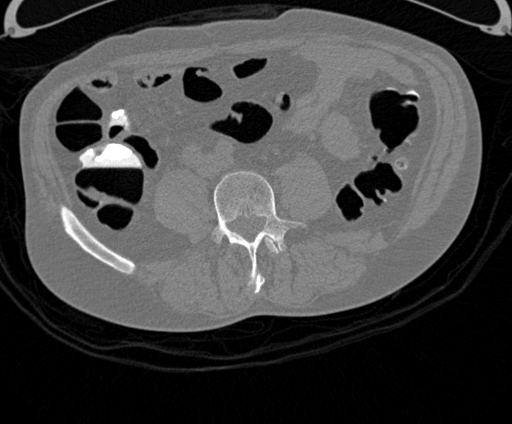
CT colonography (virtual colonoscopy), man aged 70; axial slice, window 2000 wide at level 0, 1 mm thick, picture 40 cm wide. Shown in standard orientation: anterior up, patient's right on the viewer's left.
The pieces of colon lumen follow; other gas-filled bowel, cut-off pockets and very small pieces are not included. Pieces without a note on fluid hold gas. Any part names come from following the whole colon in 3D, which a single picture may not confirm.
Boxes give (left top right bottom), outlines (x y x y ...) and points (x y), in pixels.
Position: prone (lying on the front), as the fluid layers on the anterior side.
Height: about 1 cm below the top of the iliac crests. The open lumen of the colon shows in 6 places.
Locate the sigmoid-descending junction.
On the patient's left, outline (347 185 355 192 362 202 362 205 358 208 360 214 355 218 352 217 349 219 344 215 342 209 337 202 337 197 339 193), 1.6 cm wide; on the patient's left, outline (379 163 388 164 391 167 393 173 400 181 400 187 393 191 389 188 384 188 383 193 375 188 375 195 381 200 377 203 372 197 365 196 355 184 355 179 361 173 374 170), 1.8 cm wide.
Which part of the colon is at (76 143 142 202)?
Cecum, 3.7 cm wide, fluid fills about 45%, tagged (1190 HU), up to 22 mm deep, fluid at (83 143 140 170).
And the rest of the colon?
Cecum, on the patient's right, (78 192 97 206), 0.5 cm wide.
Cecum-ascending junction, on the patient's right, (98 205 132 228), 1.7 cm wide.
Sigmoid colon, on the patient's left, (370 91 417 149), 2.6 cm wide, gas-filled; some tagged residue lies along the wall.